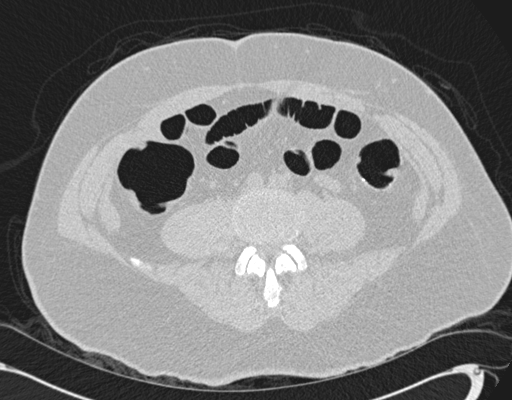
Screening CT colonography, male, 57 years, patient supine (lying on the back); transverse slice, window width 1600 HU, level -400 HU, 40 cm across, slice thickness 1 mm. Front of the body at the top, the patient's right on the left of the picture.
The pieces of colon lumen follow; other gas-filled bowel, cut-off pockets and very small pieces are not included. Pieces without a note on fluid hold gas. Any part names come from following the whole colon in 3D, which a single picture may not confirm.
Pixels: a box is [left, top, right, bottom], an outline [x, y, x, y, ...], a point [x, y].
Height: at the iliac crests. Colon lumen: 2 pieces.
1. Loop of colon, on the patient's right: [118, 142, 193, 213]; 4.4 cm wide.
2. Loop of colon, on the patient's left: [358, 140, 398, 187]; 2.4 cm wide.
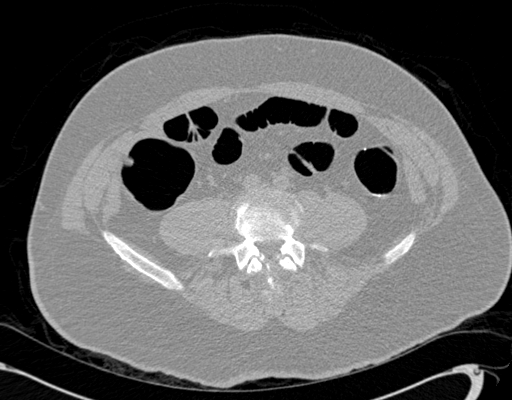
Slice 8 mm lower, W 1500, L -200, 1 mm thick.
2 separate pieces of colon lumen.
1. Loop of colon, on the patient's right: [122, 139, 193, 209]; 4.4 cm wide.
2. Loop of colon, on the patient's left: [355, 148, 395, 192]; 2.9 cm wide.
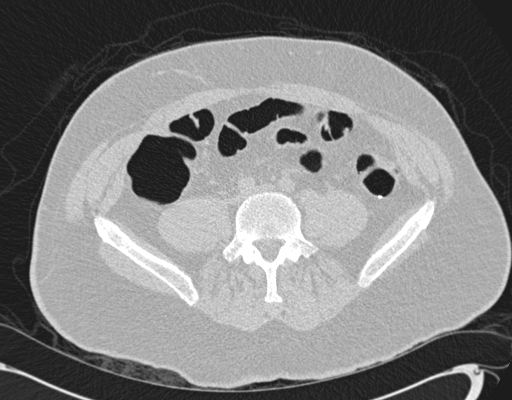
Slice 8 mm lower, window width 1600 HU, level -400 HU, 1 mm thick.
The open lumen of the colon shows in 3 places.
1. Loop of colon, on the patient's right: [127, 135, 195, 203]; 4.2 cm wide.
2. Loop of colon, on the patient's left: [357, 155, 372, 170]; 0.9 cm wide.
3. Loop of colon, on the patient's left: [364, 169, 393, 195]; 1.8 cm wide.